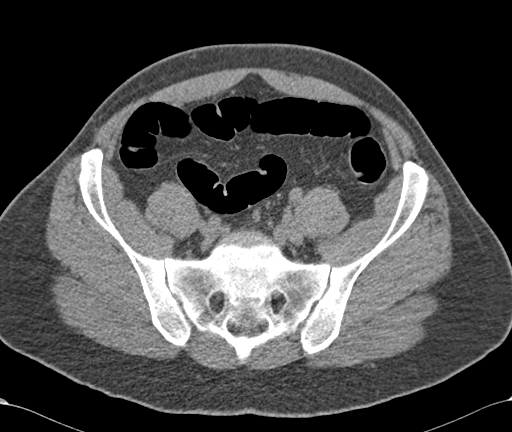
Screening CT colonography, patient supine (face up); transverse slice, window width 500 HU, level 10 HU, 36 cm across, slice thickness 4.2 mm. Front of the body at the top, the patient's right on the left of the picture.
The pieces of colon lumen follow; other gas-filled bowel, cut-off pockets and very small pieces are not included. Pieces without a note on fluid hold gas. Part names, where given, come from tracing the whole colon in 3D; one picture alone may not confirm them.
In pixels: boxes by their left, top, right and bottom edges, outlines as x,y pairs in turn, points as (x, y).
The slice lies about 6 cm below the top of the iliac crests. The open lumen of the colon shows in one place.
1. Sigmoid-descending junction, on the patient's left: (l=352, t=139, r=383, b=181); 1.9 cm wide.
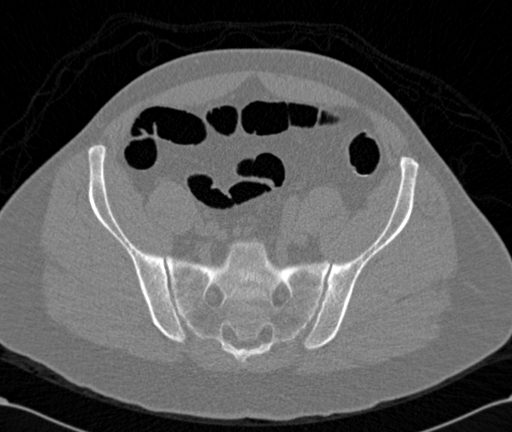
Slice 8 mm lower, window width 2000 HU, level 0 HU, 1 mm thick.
Colon lumen: one piece.
1. Sigmoid-descending junction, on the patient's left: (l=350, t=133, r=378, b=173); 1.9 cm wide.
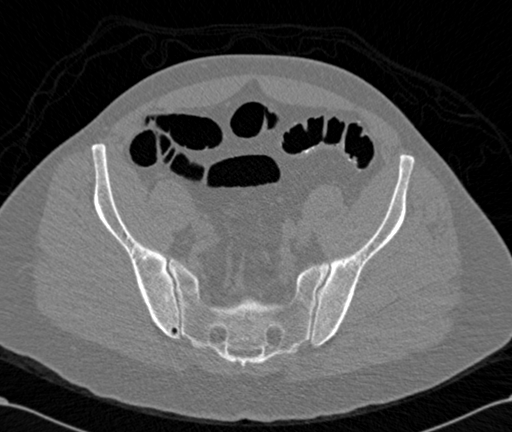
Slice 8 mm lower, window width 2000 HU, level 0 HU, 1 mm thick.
Colon lumen: 3 pieces.
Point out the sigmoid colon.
On the patient's left, outline (321,117,321,139,317,143,311,145,309,150,306,151,304,148,297,152,288,152,284,149,284,134,286,132,289,133,292,128,299,124,302,129,307,132,308,120,310,118,315,120), 1.5 cm wide; on the patient's left, (l=324, t=118, r=343, b=143), 1.0 cm wide.
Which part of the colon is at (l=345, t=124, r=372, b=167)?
Sigmoid-descending junction, 1.4 cm wide.